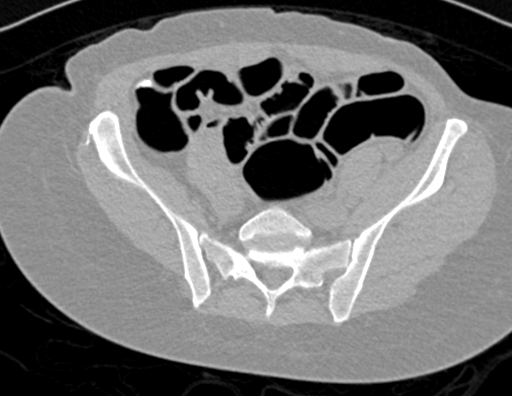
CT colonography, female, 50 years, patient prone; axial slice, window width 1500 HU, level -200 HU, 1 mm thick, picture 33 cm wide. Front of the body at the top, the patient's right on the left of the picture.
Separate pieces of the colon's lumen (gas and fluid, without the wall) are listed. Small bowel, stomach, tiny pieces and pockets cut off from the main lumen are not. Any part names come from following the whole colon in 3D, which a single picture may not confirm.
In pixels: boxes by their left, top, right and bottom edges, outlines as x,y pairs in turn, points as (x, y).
Level: about 5 cm below the iliac crests. Colon lumen: 4 pieces.
1. Cecum, on the patient's right: outline (146,80,150,82,149,88,155,92,170,94,169,108,187,139,179,149,160,150,149,145,140,136,137,114,141,104,137,90,138,84); 2.6 cm wide; 5% of it is fluid, tagged (700 HU), up to 6 mm deep, fluid at (l=138, t=80, r=150, b=88).
2. Sigmoid colon, near the midline: (l=243, t=140, r=330, b=198); 3.7 cm wide; no fluid.
3. Sigmoid colon, on the patient's left: (l=317, t=144, r=336, b=164); 0.4 cm wide; gas only.
4. Sigmoid colon, on the patient's left: outline (406,95,416,99,423,110,423,123,414,138,417,128,403,138,371,132,367,138,342,153,324,138,329,122,342,107); 2.5 cm wide; gas only.
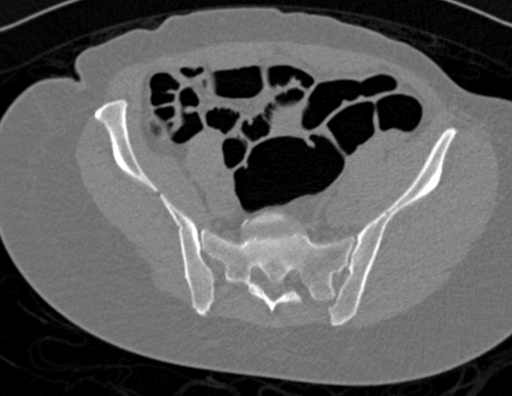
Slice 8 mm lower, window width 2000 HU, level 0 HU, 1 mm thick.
3 separate pieces of colon lumen.
1. Sigmoid colon, near the midline: (l=234, t=135, r=343, b=210); 4.1 cm wide; filled with gas.
2. Sigmoid colon, on the patient's left: (l=328, t=102, r=373, b=153); 2.4 cm wide; gas-filled, no fluid.
3. Sigmoid colon, on the patient's left: (l=377, t=95, r=420, b=130); 2.1 cm wide; filled with gas.
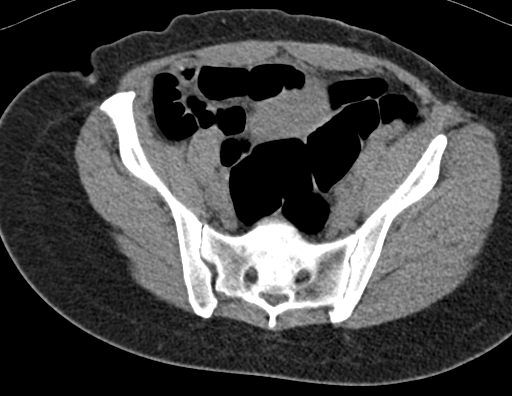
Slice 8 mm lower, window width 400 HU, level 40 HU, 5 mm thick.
The open lumen of the colon shows in 3 places.
1. Sigmoid colon, on the patient's left: outline (366,102,374,103,377,123,364,136,354,130,357,153,326,189,318,184,308,160,309,184,280,192,279,203,271,211,250,219,239,214,231,190,232,170,257,147,292,140,307,147,312,134,345,109); 3.3 cm wide; no fluid.
2. Upper rectum or lowest sigmoid colon: (l=285, t=195, r=326, b=227); 1.9 cm wide; gas-filled, no fluid.
3. Sigmoid colon, on the patient's left: (l=381, t=97, r=410, b=119); 1.1 cm wide; gas only.